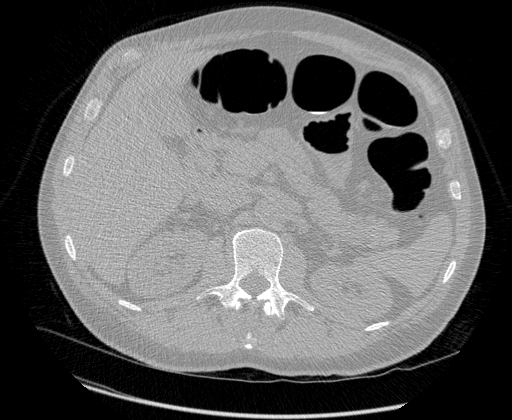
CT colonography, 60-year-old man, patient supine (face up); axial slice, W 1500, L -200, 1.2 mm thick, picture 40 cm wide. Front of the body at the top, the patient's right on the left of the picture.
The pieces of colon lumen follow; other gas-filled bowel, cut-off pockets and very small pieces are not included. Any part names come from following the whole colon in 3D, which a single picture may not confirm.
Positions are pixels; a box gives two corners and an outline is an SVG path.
Level: about 9 cm above the iliac crests. Colon lumen: 5 pieces.
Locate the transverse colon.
Near the midline, x1=200 y1=49 x2=286 y2=112, 4.6 cm wide, gas only; on the patient's left, x1=292 y1=55 x2=354 y2=110, 4.3 cm wide, gas, with bright residue at its wall; on the patient's left, x1=358 y1=72 x2=416 y2=125, 3.3 cm wide, filled with gas.
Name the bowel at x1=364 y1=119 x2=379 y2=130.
Splenic flexure, 0.6 cm wide, no fluid.
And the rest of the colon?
Descending colon, on the patient's left, outline M407 133L422 137L427 151L425 159L407 169H427L430 179L428 186L421 190L423 196L414 208L400 210L394 208V193L369 161L368 150L377 139L396 138Z, 3.1 cm wide, gas-filled, no fluid.